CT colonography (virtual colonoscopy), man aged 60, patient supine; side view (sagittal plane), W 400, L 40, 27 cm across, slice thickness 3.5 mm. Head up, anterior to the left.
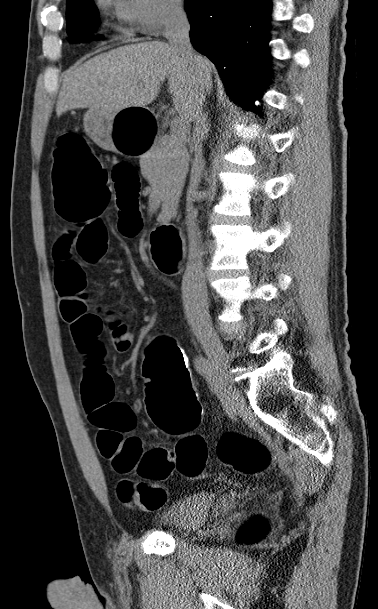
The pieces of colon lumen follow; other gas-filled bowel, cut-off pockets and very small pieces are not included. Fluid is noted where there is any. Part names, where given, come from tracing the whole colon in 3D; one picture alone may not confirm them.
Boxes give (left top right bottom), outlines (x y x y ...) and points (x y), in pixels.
The plane lies 2 cm right of the midline. 4 separate pieces of colon lumen.
Transverse colon at (53 134 107 220): 3.5 cm wide. Sigmoid colon at (143 339 199 432): 3.4 cm wide, a little fluid, tagged (730 HU), up to 6 mm deep, fluid at (180 351 187 362). Upper rectum or lowest sigmoid colon at (221 437 267 470): 1.9 cm wide. Rectum at (244 523 261 540): 0.8 cm wide.